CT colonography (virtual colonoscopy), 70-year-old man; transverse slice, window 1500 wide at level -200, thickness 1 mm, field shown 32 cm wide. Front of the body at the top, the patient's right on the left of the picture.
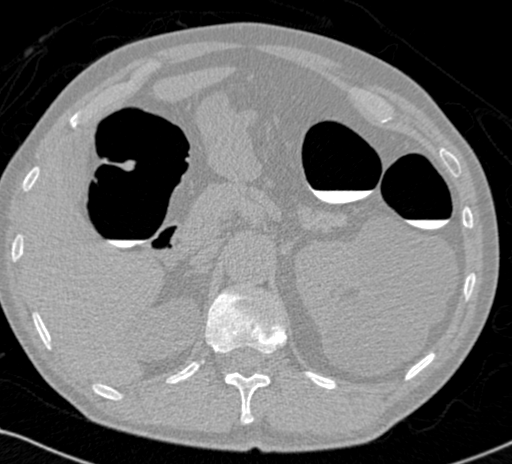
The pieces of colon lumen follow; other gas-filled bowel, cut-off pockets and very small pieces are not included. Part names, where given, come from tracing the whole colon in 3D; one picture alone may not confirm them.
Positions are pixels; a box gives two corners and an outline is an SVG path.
Patient supine (lying on the back): fluid settles along the back wall.
Height: about 14 cm above the iliac crests. 3 separate pieces of colon lumen.
| Part | Side | Place | Width | Content |
| --- | --- | --- | --- | --- |
| colon | on the patient's right | x1=88 y1=108 x2=188 y2=247 | 4.5 cm | a little fluid, contrast-tagged, about 660 HU, up to 6 mm deep, fluid at x1=106 y1=238 x2=145 y2=247 |
| colon | on the patient's left | x1=302 y1=121 x2=381 y2=202 | 4.4 cm | about 10% fluid, contrast-tagged, about 890 HU, up to 10 mm deep, fluid at x1=311 y1=187 x2=371 y2=202 |
| colon | on the patient's left | x1=381 y1=154 x2=451 y2=228 | 3.5 cm | 10% of it is fluid, contrast-tagged, about 810 HU, up to 7 mm deep, fluid at x1=405 y1=218 x2=447 y2=228 |
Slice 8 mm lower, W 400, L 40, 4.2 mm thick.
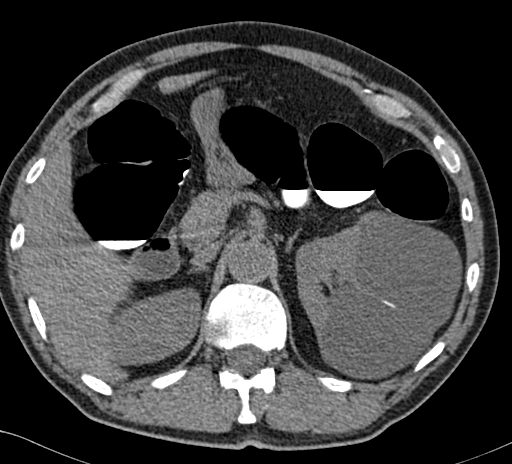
4 separate pieces of colon lumen.
| Part | Side | Place | Width | Content |
| --- | --- | --- | --- | --- |
| colon | on the patient's right | x1=77 y1=102 x2=188 y2=248 | 4.5 cm | fluid fills about 5%, tagged bright, near 750 HU, up to 7 mm deep, fluid at x1=96 y1=238 x2=144 y2=248 |
| colon | near the midline | outline M242 110L265 114L293 132L300 180L305 190L300 204L288 203L282 173L267 179L238 157L225 135V125L226 120Z | 3.4 cm | about 5% fluid, tagged bright, near 870 HU, up to 12 mm deep, fluid at x1=284 y1=187 x2=305 y2=205 |
| colon | on the patient's left | x1=309 y1=124 x2=380 y2=206 | 4.2 cm | about 15% fluid, contrast-tagged, about 890 HU, up to 12 mm deep, fluid at x1=317 y1=188 x2=372 y2=206 |
| colon | on the patient's left | x1=378 y1=151 x2=446 y2=218 | 3.8 cm | filled with gas |
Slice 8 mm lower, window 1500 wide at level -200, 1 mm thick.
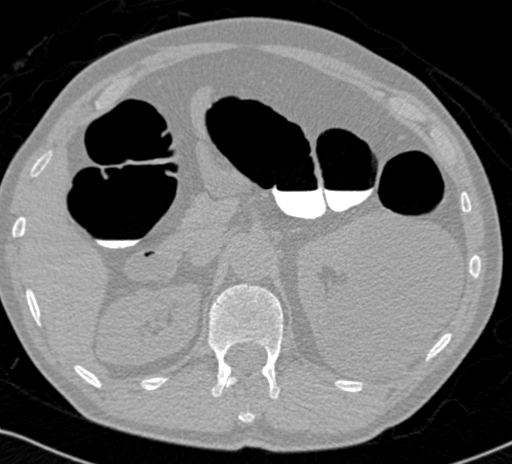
4 separate pieces of colon lumen.
| Part | Side | Place | Width | Content |
| --- | --- | --- | --- | --- |
| colon | on the patient's right | x1=68 y1=163 x2=176 y2=248 | 4.3 cm | about 5% fluid, tagged (770 HU), up to 7 mm deep, fluid at x1=96 y1=238 x2=139 y2=248 |
| colon | on the patient's right | x1=85 y1=100 x2=171 y2=164 | 3.5 cm | no fluid |
| colon | on the patient's left | outline M228 97L257 101L299 127L308 142L317 188L325 187L317 153L318 138L326 131L339 129L363 141L375 169L369 193L343 210L327 207L315 217L286 213L272 190L277 187L275 183L262 187L238 169L213 141L206 124L207 112Z | 4.3 cm | 15% of it is fluid, contrast-tagged, about 840 HU, up to 19 mm deep, fluid at x1=272 y1=187 x2=370 y2=217 |
| colon | on the patient's left | x1=378 y1=151 x2=443 y2=214 | 3.8 cm | gas-filled, no fluid |